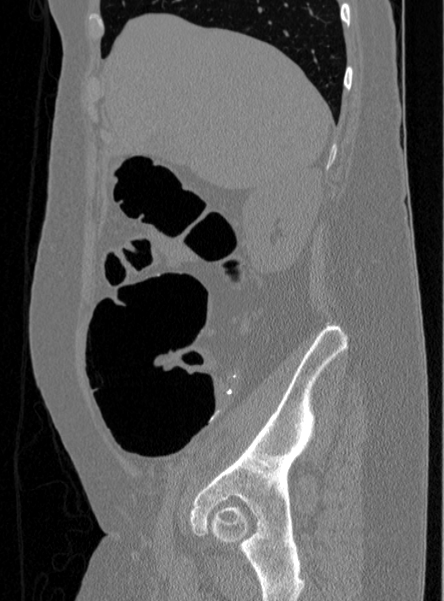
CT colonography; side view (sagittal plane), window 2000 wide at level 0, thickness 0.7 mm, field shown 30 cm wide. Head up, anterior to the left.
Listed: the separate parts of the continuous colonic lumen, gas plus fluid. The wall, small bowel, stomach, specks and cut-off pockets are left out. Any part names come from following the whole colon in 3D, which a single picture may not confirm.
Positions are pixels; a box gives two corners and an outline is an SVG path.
Position: supine, as the fluid layers on the posterior side.
The plane lies 7 cm right of the midline. 3 separate pieces of colon lumen.
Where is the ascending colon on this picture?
Hepatic flexure running into the ascending colon, outline M133 157L148 158L153 166L164 167L185 192L204 202L199 215L180 233L172 236L153 223L143 222V212L137 217L128 216L120 206L124 200H115L114 189L119 180L115 172L124 161Z, 3.3 cm wide, no fluid; x1=184 y1=213 x2=235 y2=260, 2.7 cm wide, gas only.
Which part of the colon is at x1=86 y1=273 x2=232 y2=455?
Cecum near the ascending colon, 5.7 cm wide, a little fluid, fluid at x1=207 y1=382 x2=232 y2=423.